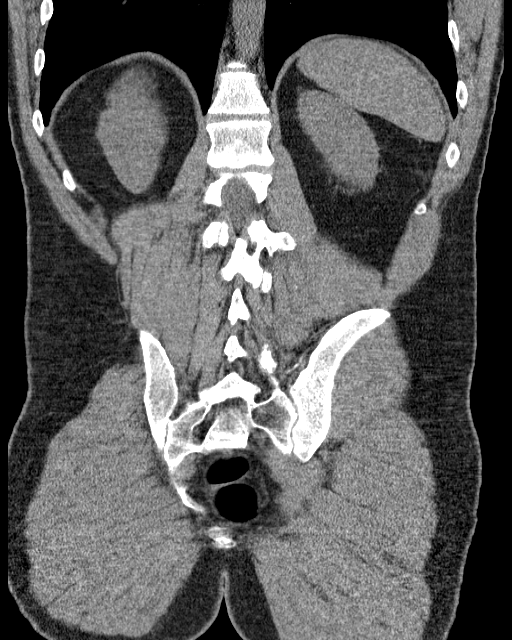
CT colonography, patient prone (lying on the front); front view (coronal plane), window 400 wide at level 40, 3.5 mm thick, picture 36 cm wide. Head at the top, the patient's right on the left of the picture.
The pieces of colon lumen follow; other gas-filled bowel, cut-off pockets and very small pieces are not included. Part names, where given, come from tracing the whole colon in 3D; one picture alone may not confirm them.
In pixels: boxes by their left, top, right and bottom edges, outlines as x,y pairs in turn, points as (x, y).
2 separate pieces of colon lumen.
1. Rectum near the sigmoid colon, near the midline: (l=215, t=463, r=242, b=480); 0.8 cm wide; gas-filled, no fluid.
2. Rectum, near the midline: (l=222, t=487, r=251, b=517); 1.8 cm wide; gas-filled, no fluid.